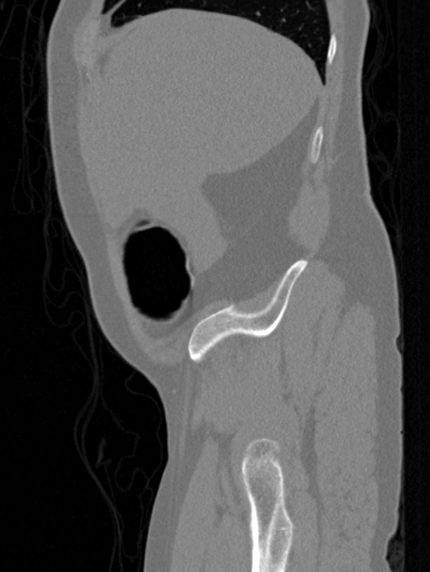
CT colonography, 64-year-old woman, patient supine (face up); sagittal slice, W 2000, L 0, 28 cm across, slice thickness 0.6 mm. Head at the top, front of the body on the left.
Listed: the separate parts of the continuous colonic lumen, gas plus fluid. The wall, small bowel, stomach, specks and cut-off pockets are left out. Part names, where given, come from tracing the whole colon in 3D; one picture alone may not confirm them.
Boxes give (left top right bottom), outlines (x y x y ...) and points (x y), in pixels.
The plane lies 11 cm right of the midline. Colon lumen: one piece.
| Part | Place | Width | Content |
| --- | --- | --- | --- |
| loop of colon | (124 227 189 317) | 3.8 cm | gas-filled, no fluid |